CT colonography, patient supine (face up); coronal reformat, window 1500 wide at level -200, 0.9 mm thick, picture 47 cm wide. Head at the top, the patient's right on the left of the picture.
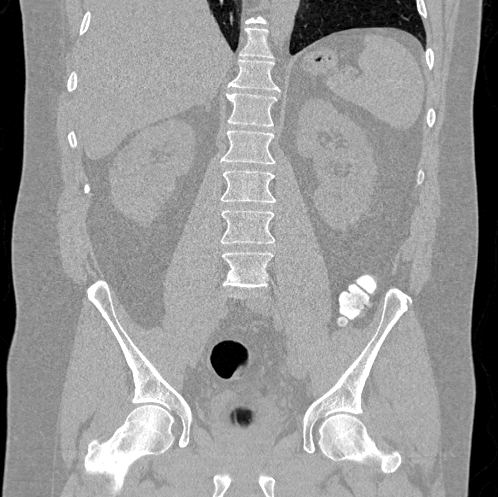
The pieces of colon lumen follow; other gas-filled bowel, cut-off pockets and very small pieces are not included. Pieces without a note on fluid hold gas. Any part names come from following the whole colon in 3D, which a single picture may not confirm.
Positions are pixels; a box gives two corners and an outline is an SVG path.
2 separate pieces of colon lumen.
1. Loop of colon, near the midline: x1=211 y1=341 x2=246 y2=377; 2.7 cm wide.
2. Loop of colon, on the patient's left: outline M366 274L376 278L375 288L368 295V302L362 306L361 312L353 318H349L346 322L339 321L343 316L340 310V295L343 292H346L350 285L356 284L358 278Z; 2.2 cm wide; fluid-filled, almost no gas, contrast-tagged, about 660 HU.